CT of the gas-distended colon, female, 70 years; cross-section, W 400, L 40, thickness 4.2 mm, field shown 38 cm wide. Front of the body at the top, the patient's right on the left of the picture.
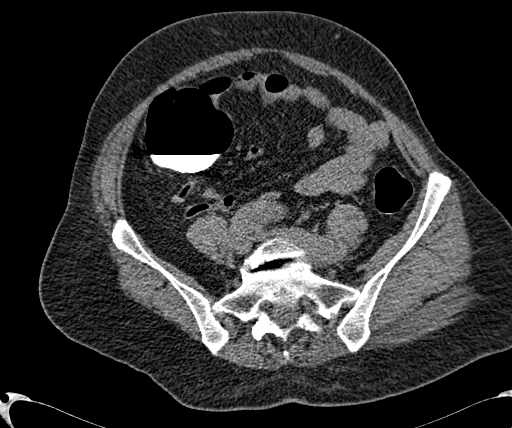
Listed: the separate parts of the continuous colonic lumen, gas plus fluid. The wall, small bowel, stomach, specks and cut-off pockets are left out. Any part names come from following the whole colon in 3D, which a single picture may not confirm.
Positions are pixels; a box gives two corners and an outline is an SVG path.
Position: supine (lying on the back), as the fluid layers on the back side.
Level: about 4 cm below the iliac crests. 2 separate pieces of colon lumen.
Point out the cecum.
On the patient's right, x1=147 y1=89 x2=231 y2=171, 4.9 cm wide, about 20% fluid, contrast-tagged, about 950 HU, up to 15 mm deep, fluid at x1=152 y1=152 x2=218 y2=171.
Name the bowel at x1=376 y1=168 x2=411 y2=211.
Sigmoid-descending junction, 2.3 cm wide, gas only.